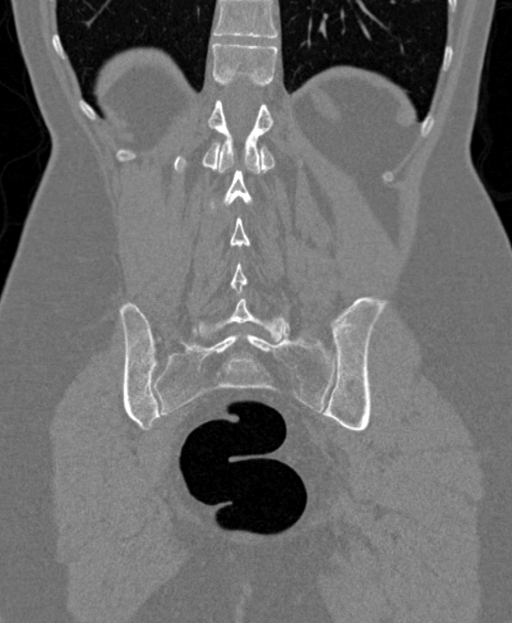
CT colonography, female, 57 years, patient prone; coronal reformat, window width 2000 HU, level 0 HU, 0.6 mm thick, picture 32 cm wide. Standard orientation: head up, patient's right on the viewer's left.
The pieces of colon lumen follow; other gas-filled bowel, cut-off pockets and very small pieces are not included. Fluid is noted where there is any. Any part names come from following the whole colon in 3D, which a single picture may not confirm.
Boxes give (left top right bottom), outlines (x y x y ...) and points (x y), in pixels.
One piece of colon lumen.
1. Stretch from the rectum to the sigmoid colon, across the midline: (180 402 306 532); 4.4 cm wide.